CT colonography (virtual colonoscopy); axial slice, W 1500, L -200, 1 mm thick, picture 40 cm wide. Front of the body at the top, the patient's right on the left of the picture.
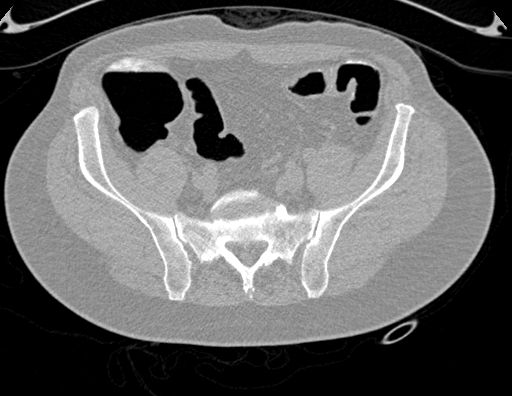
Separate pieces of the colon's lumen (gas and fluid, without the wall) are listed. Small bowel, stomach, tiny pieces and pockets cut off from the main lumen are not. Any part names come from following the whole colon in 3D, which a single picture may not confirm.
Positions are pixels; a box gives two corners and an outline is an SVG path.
Patient prone (face down): fluid settles along the front wall.
Height: about 6 cm below the top of the iliac crests. The open lumen of the colon shows in 4 places.
1. Cecum, on the patient's right: x1=103 y1=59 x2=182 y2=150; 5.0 cm wide; 15% of it is fluid, contrast-tagged, about 290 HU, up to 12 mm deep, fluid at x1=107 y1=59 x2=167 y2=73.
2. Sigmoid colon, on the patient's right: outline M195 78L208 89L217 107L222 122V129L217 133V137L222 139L228 134L232 135L241 144V154L229 155L217 160L205 157L197 151L194 123L204 114L196 111L197 101L192 96L193 91L186 84L188 80Z; 1.9 cm wide; gas-filled, no fluid.
3. Sigmoid colon, on the patient's left: x1=292 y1=73 x2=324 y2=94; 1.5 cm wide; gas only.
4. Sigmoid colon near the descending colon, on the patient's left: x1=337 y1=65 x2=378 y2=111; 1.7 cm wide; gas-filled; some tagged residue lies along the wall.